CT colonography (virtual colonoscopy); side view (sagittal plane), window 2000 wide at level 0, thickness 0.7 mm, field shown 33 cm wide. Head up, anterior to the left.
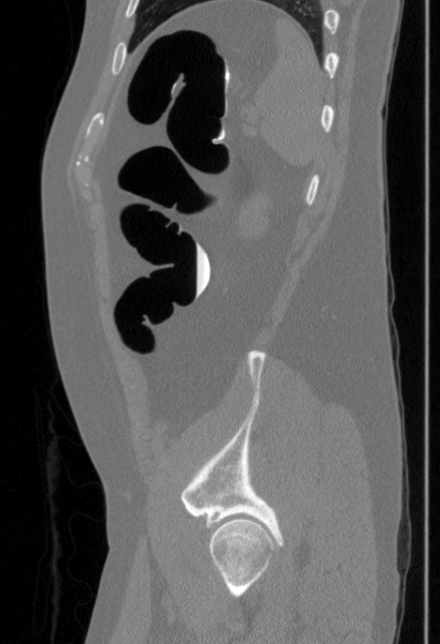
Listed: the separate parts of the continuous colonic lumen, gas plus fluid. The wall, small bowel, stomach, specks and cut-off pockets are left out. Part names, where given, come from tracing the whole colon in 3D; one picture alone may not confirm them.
In pixels: boxes by their left, top, right and bottom edges, outlines as x,y pairs in turn, points as (x, y).
Patient supine: fluid settles along the back wall.
The plane lies 11 cm left of the midline. Colon lumen: 3 pieces.
Descending colon at outline (133,205,147,206,148,211,163,215,168,220,166,228,175,223,175,233,187,234,197,242,209,263,209,280,196,300,186,304,173,300,170,314,157,323,147,314,141,315,140,324,153,339,147,352,140,352,124,341,116,322,116,305,136,280,150,279,151,273,175,264,152,263,127,239,121,216): 2.9 cm wide, 10% of it is fluid, tagged bright, near 810 HU, up to 13 mm deep, fluid at (l=192, t=242, r=209, b=300). Descending colon at outline (153,147,167,148,176,156,205,199,200,209,184,212,177,209,176,202,168,207,122,188,119,182,121,169,133,155): 3.8 cm wide, filled with gas. Descending colon running into the left colic (splenic) flexure at outline (182,31,206,36,215,54,227,64,227,108,218,118,216,135,210,138,213,145,222,145,227,155,218,172,205,172,187,162,168,134,171,109,187,84,183,72,171,85,170,99,157,119,141,122,130,112,130,86,149,48,163,36): 3.7 cm wide, a little fluid, tagged bright, near 340 HU, up to 6 mm deep, fluid at (l=222, t=61, r=229, b=93).